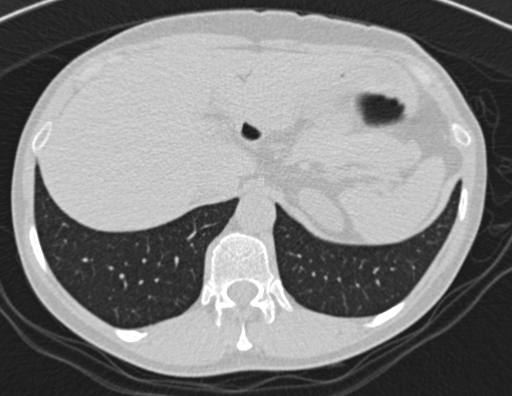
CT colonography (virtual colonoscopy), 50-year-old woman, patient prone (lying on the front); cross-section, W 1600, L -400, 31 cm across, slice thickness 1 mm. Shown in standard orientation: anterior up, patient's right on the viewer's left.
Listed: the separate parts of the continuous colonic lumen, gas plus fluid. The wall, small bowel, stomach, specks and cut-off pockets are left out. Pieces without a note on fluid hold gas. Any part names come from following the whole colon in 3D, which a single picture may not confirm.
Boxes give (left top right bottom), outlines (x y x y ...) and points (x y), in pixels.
The slice lies about 16 cm above the top of the iliac crests. One piece of colon lumen.
1. Left colic (splenic) flexure, on the patient's left: (363 96 401 121); 1.4 cm wide.